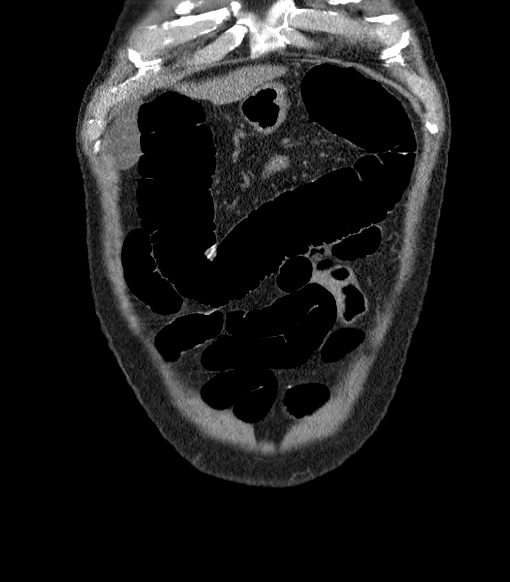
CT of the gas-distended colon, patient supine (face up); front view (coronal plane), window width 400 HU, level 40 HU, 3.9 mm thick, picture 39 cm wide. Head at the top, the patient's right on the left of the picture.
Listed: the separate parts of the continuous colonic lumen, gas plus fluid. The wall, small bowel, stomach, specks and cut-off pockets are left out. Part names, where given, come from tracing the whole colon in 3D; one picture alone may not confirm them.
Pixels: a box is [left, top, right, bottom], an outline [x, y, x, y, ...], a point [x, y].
The open lumen of the colon shows in 3 places.
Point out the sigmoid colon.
On the patient's left, [289, 386, 324, 412], 1.6 cm wide, filled with gas.
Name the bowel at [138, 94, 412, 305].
Transverse colon running into the right colic (hepatic) flexure, 4.7 cm wide, gas-filled, no fluid.
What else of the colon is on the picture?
Transverse colon, on the patient's left, outline [322, 65, 352, 70, 394, 99, 412, 132, 413, 149, 396, 150, 406, 142, 401, 140, 374, 151, 316, 119, 308, 109, 302, 86, 311, 70], 4.7 cm wide, gas only.